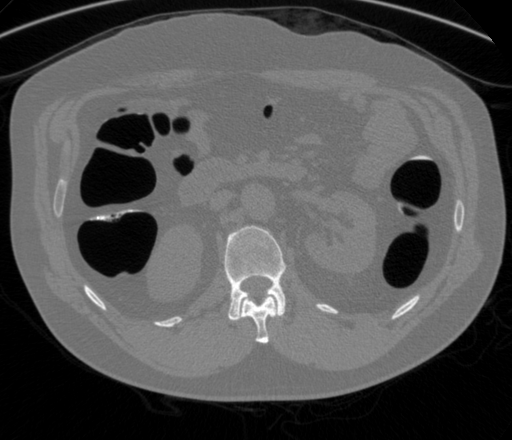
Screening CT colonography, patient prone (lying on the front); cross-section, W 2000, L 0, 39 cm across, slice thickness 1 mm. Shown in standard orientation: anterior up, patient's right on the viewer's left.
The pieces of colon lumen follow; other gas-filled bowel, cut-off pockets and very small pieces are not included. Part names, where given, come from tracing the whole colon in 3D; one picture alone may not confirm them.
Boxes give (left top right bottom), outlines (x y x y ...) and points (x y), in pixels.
Height: about 10 cm above the top of the iliac crests. 7 separate pieces of colon lumen.
1. Colon, on the patient's right: (78 210 156 275); 3.8 cm wide; under 5% fluid, contrast-tagged, about 370 HU, up to 6 mm deep, fluid at (89 215 109 222).
2. Colon, on the patient's right: (81 148 155 205); 3.8 cm wide; filled with gas.
3. Colon, on the patient's right: (97 115 153 152); 2.4 cm wide; gas-filled, no fluid.
4. Colon, on the patient's right: (153 114 168 133); 1.0 cm wide; filled with gas.
5. Colon, on the patient's right: (173 119 187 130); 0.8 cm wide; gas-filled, no fluid.
6. Colon, on the patient's left: (384 227 427 286); 2.8 cm wide; gas-filled, no fluid.
7. Colon, on the patient's left: (391 161 439 207); 3.3 cm wide; gas-filled; some tagged residue lies along the wall.